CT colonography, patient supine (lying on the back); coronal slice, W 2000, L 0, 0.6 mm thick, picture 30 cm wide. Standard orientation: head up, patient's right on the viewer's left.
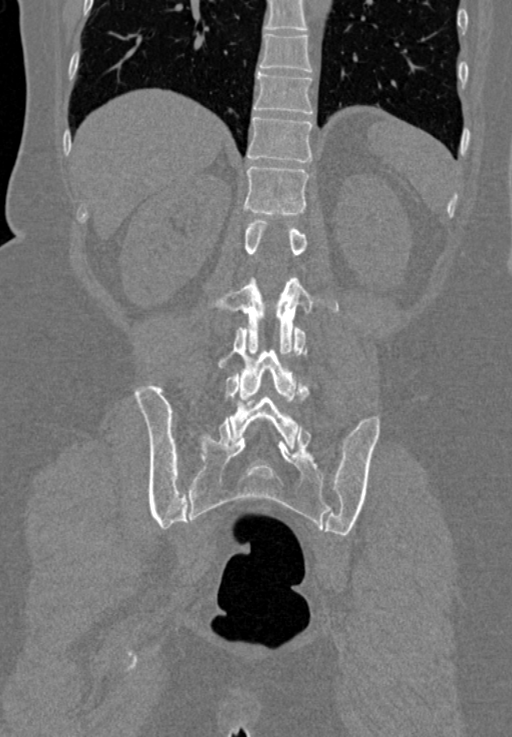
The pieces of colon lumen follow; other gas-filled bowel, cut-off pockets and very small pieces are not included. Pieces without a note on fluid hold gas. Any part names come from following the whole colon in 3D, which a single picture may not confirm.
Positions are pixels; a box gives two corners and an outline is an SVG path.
One piece of colon lumen.
1. Rectum near the sigmoid colon, near the midline: x1=212 y1=516 x2=309 y2=653; 4.2 cm wide; a little fluid, untagged (-10 HU), fluid at x1=237 y1=640 x2=270 y2=653.